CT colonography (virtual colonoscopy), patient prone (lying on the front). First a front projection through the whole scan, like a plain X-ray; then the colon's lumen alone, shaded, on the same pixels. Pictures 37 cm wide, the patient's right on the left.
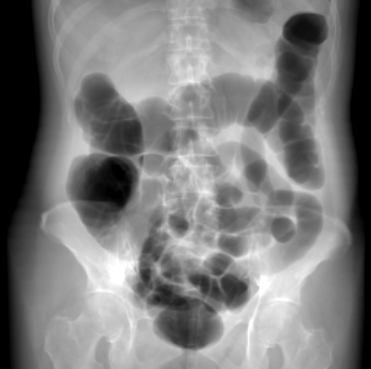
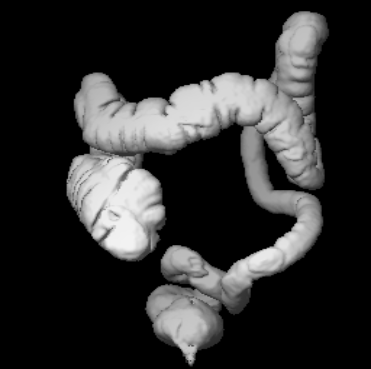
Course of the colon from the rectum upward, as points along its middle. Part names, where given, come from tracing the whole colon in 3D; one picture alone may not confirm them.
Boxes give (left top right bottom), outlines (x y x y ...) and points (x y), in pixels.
Rectum: (190 362), (173 334), (178 312), (174 308).
Rectosigmoid region: (174 308), (202 294), (183 277).
Sigmoid colon: (183 277), (184 257), (200 284), (235 294), (231 285), (245 272), (276 257), (303 236).
Junction of the sigmoid and descending colon: (303 236), (309 216), (296 202), (280 200).
Descending colon: (280 200), (258 178), (253 138), (271 102), (290 69), (301 43).
Splenic flexure: (301 43), (309 28), (306 49), (302 57).
Transverse colon: (302 57), (296 89), (298 126), (305 159), (310 178), (294 144), (273 111), (240 99), (202 110), (170 132), (138 134), (104 127).
Right colic (hepatic) flexure: (104 127), (92 102), (112 112).
Ascending colon: (112 112), (118 151), (111 182), (91 189).
Upper cecum or lowest ascending colon: (91 189), (105 196).
Cecum: (105 196), (122 217), (129 224).
Length along the centre, lowest rectum to cecum: 157 cm. Gas 1,890 mL, fluid 30 mL. The lumen is widest in the upper cecum or lowest ascending colon (4.7 cm). Above the top of the iliac crests, the splenic flexure rises 17 cm and the hepatic flexure 10 cm.